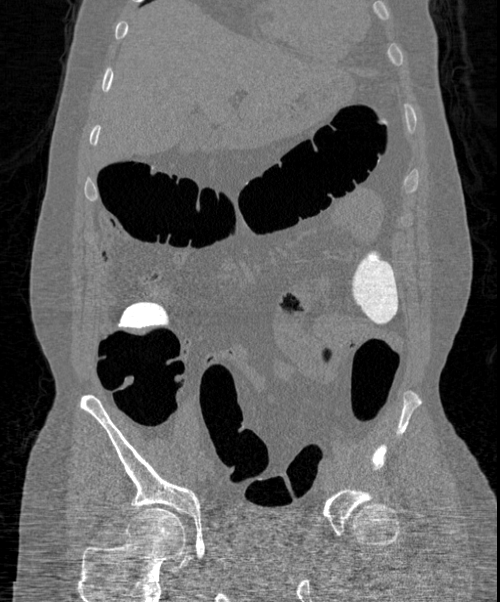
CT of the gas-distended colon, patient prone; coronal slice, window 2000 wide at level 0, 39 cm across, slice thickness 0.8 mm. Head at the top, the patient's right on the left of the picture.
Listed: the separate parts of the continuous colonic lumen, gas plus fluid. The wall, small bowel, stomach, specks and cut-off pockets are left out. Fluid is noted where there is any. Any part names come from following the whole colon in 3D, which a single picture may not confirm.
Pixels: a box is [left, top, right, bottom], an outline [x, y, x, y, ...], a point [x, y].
9 separate pieces of colon lumen.
1. Transverse colon running into the hepatic flexure, on the patient's right: [97, 162, 235, 247]; 4.7 cm wide.
2. Cecum near the ascending colon, on the patient's right: [97, 329, 184, 425]; 3.7 cm wide.
3. Stretch from the ascending colon to the cecum, on the patient's right: [118, 302, 167, 328]; 2.0 cm wide; fluid-filled, almost no gas, tagged bright, near 1290 HU.
4. Sigmoid colon near the rectum, near the midline: outline [215, 364, 228, 371, 232, 378, 242, 418, 237, 432, 250, 430, 266, 447, 264, 469, 238, 481, 231, 478, 235, 465, 227, 465, 217, 454, 202, 413, 202, 377]; 2.9 cm wide.
5. Transverse colon, on the patient's left: outline [352, 105, 366, 106, 376, 116, 375, 121, 385, 126, 383, 152, 376, 154, 375, 165, 366, 170, 367, 176, 359, 182, 352, 178, 354, 187, 342, 196, 327, 192, 330, 202, 316, 214, 303, 218, 299, 215, 295, 223, 283, 228, 262, 233, 253, 230, 239, 207, 244, 187, 274, 165, 281, 168, 281, 159, 303, 141, 309, 140, 317, 153, 317, 131, 327, 125, 336, 131, 331, 122, 340, 110]; 4.3 cm wide.
6. Sigmoid colon, near the midline: [245, 476, 291, 506]; 2.1 cm wide.
7. Sigmoid colon, on the patient's left: outline [311, 444, 319, 448, 321, 458, 316, 464, 316, 472, 310, 486, 301, 496, 297, 497, 290, 477, 287, 474, 287, 469, 301, 450]; 2.1 cm wide.
8. Sigmoid colon near the descending colon, on the patient's left: [351, 339, 398, 420]; 3.3 cm wide.
9. Descending colon, on the patient's left: [352, 251, 397, 324]; 3.4 cm wide; fluid-filled, almost no gas, tagged bright, near 770 HU.